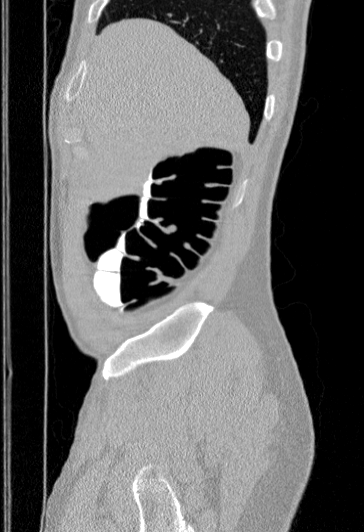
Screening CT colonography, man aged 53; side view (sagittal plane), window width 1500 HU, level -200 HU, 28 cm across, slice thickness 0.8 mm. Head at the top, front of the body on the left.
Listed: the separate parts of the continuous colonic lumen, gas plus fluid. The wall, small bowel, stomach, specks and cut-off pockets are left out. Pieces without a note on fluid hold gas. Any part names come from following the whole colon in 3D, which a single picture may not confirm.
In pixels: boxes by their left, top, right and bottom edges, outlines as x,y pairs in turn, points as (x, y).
Position: prone (face down), as the fluid layers on the anterior side.
The plane lies 13 cm right of the midline. The open lumen of the colon shows in one place.
1. Colonic loop: outline (200,148,225,150,231,157,229,165,215,166,231,170,229,183,203,183,227,187,222,200,200,199,219,205,216,218,200,217,214,224,211,235,195,233,208,246,200,254,182,242,198,258,192,268,170,251,183,268,176,277,146,266,155,273,149,286,163,281,171,290,126,308,138,300,132,298,120,311,94,288,99,259,89,258,84,239,91,207,135,195,139,210,154,168) (without the non-lumen island at outline (138,215,141,217,141,220,147,219,149,217,153,218,157,216,162,216,164,218,164,220,160,223,162,225,165,226,170,223,174,223,178,228,175,232,168,235,163,233,150,222,147,221,144,226,141,226,140,230,145,235,151,238,158,246,156,249,153,249,136,232,134,228,125,234,121,235,119,232,120,229,126,229,129,227)); 4.4 cm wide; fluid fills about 15%, contrast-tagged, about 970 HU, up to 27 mm deep, fluid at (l=138, t=175, r=153, b=220) and (l=93, t=233, r=127, b=311).